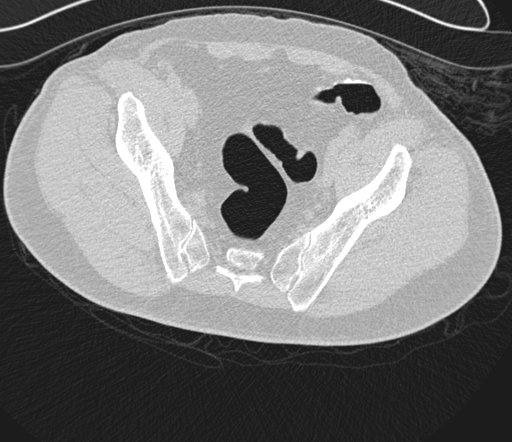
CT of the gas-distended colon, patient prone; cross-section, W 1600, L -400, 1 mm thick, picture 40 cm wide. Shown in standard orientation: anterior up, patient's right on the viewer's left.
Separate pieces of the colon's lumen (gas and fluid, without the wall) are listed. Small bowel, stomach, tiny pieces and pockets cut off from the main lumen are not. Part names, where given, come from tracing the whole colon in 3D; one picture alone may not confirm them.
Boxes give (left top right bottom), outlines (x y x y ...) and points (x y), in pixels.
Level: about 8 cm below the top of the iliac crests. 3 separate pieces of colon lumen.
| Part | Side | Place | Width | Content |
| --- | --- | --- | --- | --- |
| sigmoid colon near the rectum | near the midline | (221 134 286 238) | 3.4 cm | gas-filled, no fluid |
| sigmoid colon | near the midline | outline (257 125 273 126 280 130 282 138 296 150 294 158 297 161 309 152 313 154 316 166 312 177 302 181 293 180 285 170 283 162 254 134 253 128) | 1.7 cm | filled with gas |
| sigmoid colon | on the patient's left | outline (346 79 367 82 379 99 378 108 372 111 360 111 356 113 346 109 342 102 342 97 338 94 330 102 317 97 322 91 331 90) | 2.5 cm | 10% of it is fluid, tagged (480 HU), up to 5 mm deep, fluid at (340 79 367 84) |